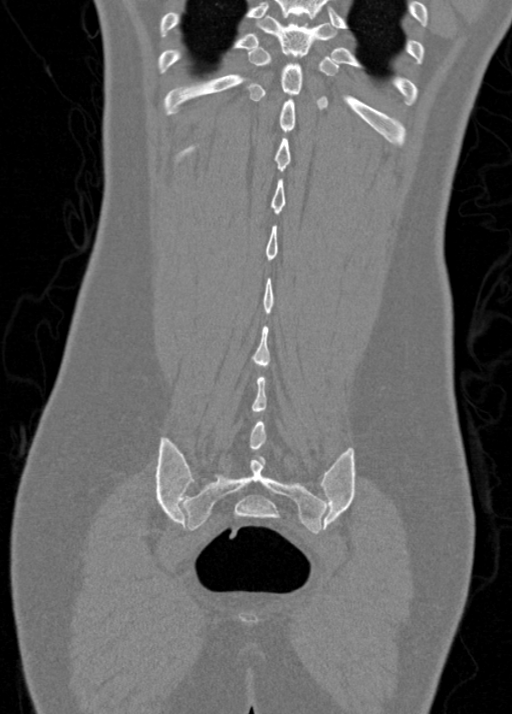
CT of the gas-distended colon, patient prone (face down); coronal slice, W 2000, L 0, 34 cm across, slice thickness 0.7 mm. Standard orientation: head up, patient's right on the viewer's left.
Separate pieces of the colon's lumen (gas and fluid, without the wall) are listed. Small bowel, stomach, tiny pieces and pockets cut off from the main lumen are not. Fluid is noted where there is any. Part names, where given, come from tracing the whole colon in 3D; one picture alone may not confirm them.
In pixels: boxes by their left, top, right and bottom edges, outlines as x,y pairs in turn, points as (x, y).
One piece of colon lumen.
1. Sigmoid colon near the rectum, near the midline: (l=196, t=527, r=309, b=593); 4.2 cm wide.